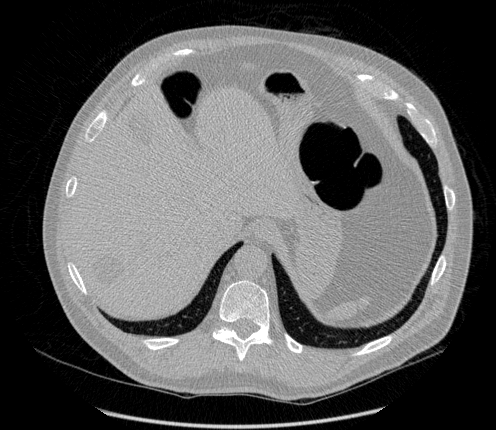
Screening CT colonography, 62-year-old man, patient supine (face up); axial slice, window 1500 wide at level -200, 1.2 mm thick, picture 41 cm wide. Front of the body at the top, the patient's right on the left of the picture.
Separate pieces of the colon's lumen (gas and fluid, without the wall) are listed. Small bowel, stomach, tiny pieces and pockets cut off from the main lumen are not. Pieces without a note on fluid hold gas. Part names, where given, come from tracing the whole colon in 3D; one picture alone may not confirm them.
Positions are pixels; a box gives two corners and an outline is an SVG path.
Level: about 20 cm above the top of the iliac crests. 2 separate pieces of colon lumen.
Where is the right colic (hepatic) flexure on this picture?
On the patient's right, outline M179 72L191 73L198 80L200 86L196 92L193 103L185 97L182 98L190 107L189 114L184 117L177 115L173 111L161 86L166 78Z, 2.1 cm wide.
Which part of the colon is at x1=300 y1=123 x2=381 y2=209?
Splenic flexure running into the transverse colon, 4.4 cm wide.